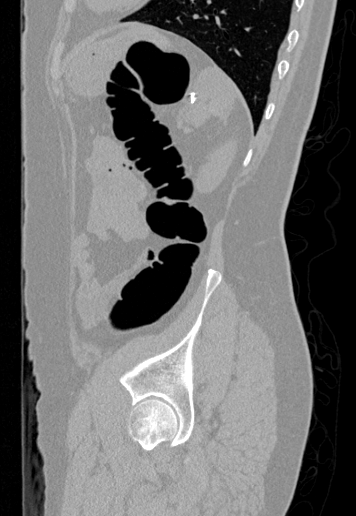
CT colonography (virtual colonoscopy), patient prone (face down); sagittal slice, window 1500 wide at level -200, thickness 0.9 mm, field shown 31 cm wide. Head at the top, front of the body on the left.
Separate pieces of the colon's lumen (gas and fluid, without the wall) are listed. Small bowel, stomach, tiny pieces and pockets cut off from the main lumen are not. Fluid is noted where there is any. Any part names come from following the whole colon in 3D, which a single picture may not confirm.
Pixels: a box is [left, top, right, bottom], an outline [x, y, x, y, ...], a point [x, y].
The plane lies 9 cm left of the midline. Colon lumen: 4 pieces.
| Part | Place | Width |
| --- | --- | --- |
| descending colon running into the splenic flexure | outline [119, 62, 138, 85, 138, 88, 127, 88, 149, 107, 153, 114, 151, 120, 167, 128, 170, 143, 162, 149, 174, 147, 180, 157, 180, 163, 175, 166, 183, 168, 180, 178, 187, 178, 192, 187, 186, 199, 158, 197, 158, 190, 169, 183, 153, 186, 145, 176, 151, 167, 141, 170, 136, 166, 141, 157, 128, 156, 131, 147, 125, 144, 135, 137, 122, 140, 114, 132, 112, 110, 116, 107, 110, 106, 107, 98, 115, 95, 108, 93, 107, 83, 116, 83, 111, 75] | 3.3 cm |
| junction of the sigmoid and descending colon | outline [176, 244, 192, 244, 198, 248, 179, 297, 149, 323, 129, 328, 115, 327, 110, 316, 118, 300, 123, 299, 123, 288, 143, 269, 153, 268, 154, 262, 162, 265, 160, 252] | 4.1 cm |
| splenic flexure | [126, 42, 188, 104] | 4.0 cm |
| descending colon | [146, 202, 205, 242] | 2.8 cm |